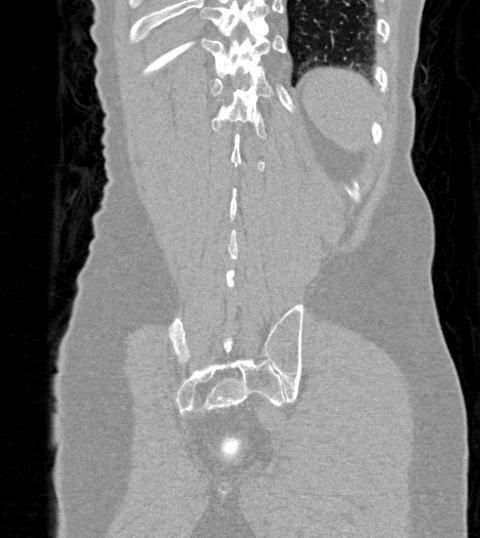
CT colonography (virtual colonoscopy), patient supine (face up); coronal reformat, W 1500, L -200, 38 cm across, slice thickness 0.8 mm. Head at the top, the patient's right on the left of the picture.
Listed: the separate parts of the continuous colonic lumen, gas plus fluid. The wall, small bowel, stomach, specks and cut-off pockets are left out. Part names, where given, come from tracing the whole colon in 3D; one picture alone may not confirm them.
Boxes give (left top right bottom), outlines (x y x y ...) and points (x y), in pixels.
The open lumen of the colon shows in one place.
Rectum at (224 441 237 453): 0.9 cm wide, filled with fluid, tagged (600 HU).